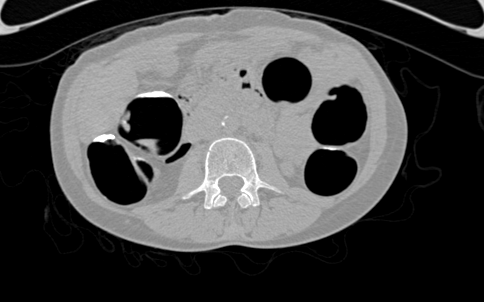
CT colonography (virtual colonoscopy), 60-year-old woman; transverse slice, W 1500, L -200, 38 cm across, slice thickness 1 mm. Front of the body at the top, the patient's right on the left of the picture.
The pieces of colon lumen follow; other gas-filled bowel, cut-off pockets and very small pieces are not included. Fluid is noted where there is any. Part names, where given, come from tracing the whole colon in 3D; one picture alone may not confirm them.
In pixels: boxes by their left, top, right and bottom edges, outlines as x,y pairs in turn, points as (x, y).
The fluid lies against the anterior wall of the bowel, so the patient is prone.
The slice lies about 6 cm above the iliac crests. 6 separate pieces of colon lumen.
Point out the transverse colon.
On the patient's right, outline (154,91,169,94,181,114,179,139,171,150,163,154,159,153,161,148,158,138,142,137,131,141,119,132,120,127,126,133,131,129,128,122,131,111,127,109,128,105,139,98,138,94), 3.6 cm wide, 5% of it is fluid, contrast-tagged, about 1120 HU, up to 5 mm deep, fluid at (l=137, t=91, r=170, b=97); on the patient's left, (l=262, t=58, r=310, b=101), 3.3 cm wide; on the patient's left, (l=312, t=86, r=366, b=144), 3.5 cm wide.
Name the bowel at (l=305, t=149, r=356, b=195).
Descending colon, 3.4 cm wide, gas-filled; some tagged residue lies along the wall.
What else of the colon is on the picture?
Ascending colon near the right colic (hepatic) flexure, on the patient's right, outline (103,134,106,135,107,145,121,146,138,179,144,184,146,190,139,200,126,204,118,203,103,194,97,186,91,172,88,148,94,138), 3.2 cm wide, 5% of it is fluid, contrast-tagged, about 1480 HU, up to 8 mm deep, fluid at (l=92, t=134, r=106, b=143).
Ascending colon near the right colic (hepatic) flexure, on the patient's right, (l=138, t=161, r=152, b=179), 0.6 cm wide.
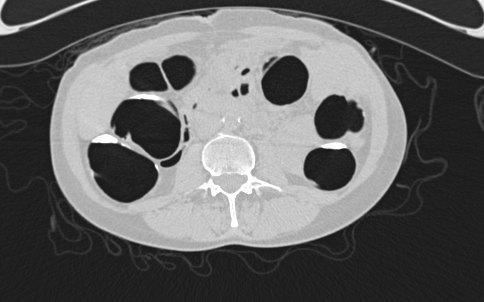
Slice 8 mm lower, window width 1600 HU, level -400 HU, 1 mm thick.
7 separate pieces of colon lumen.
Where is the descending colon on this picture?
On the patient's left, (l=304, t=148, r=354, b=189), 3.1 cm wide, gas, with bright residue at its wall.
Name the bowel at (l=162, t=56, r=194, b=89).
Transverse colon, 2.2 cm wide.
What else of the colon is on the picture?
Ascending colon near the right colic (hepatic) flexure, on the patient's right, (l=88, t=134, r=157, b=201), 3.9 cm wide, 5% of it is fluid, tagged bright, near 1800 HU, up to 8 mm deep, fluid at (l=93, t=134, r=116, b=143).
Transverse colon near the right colic (hepatic) flexure, on the patient's right, outline (138,94,156,96,155,103,179,121,177,146,167,156,158,158,151,155,132,139,128,130,124,136,120,136,115,132,116,126,111,125,113,115,122,102,134,100), 3.5 cm wide, about 5% fluid, tagged (860 HU), up to 6 mm deep, fluid at (l=135, t=94, r=157, b=101).
Transverse colon, on the patient's right, (l=130, t=63, r=166, b=90), 2.1 cm wide.
Transverse colon, on the patient's left, (l=262, t=56, r=307, b=104), 3.2 cm wide.
Transverse colon, on the patient's left, (l=315, t=95, r=362, b=138), 2.8 cm wide.
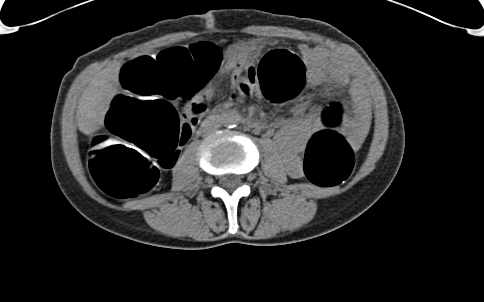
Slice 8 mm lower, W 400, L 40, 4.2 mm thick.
6 separate pieces of colon lumen.
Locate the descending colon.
On the patient's left, (l=304, t=132, r=353, b=184), 3.7 cm wide.
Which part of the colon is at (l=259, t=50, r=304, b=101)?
Transverse colon, 3.5 cm wide.
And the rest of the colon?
Ascending colon, on the patient's right, (l=90, t=146, r=158, b=196), 3.5 cm wide, gas, with bright residue at its wall.
Transverse colon, on the patient's right, (l=106, t=96, r=177, b=157), 3.7 cm wide, a trace of fluid.
Transverse colon, on the patient's right, (l=121, t=43, r=219, b=97), 3.1 cm wide.
Transverse colon, on the patient's left, (l=326, t=109, r=337, b=122), 0.8 cm wide.